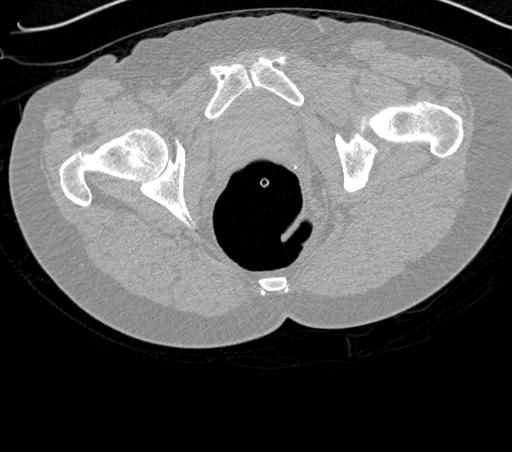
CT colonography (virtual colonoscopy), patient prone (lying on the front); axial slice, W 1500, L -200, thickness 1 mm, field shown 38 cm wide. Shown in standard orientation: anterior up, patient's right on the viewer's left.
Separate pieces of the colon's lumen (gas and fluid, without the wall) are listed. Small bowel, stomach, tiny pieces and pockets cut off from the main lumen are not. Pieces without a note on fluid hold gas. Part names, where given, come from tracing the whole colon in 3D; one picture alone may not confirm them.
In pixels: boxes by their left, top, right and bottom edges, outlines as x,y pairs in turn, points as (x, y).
Height: about 16 cm below the top of the iliac crests. One piece of colon lumen.
1. Rectum, across the midline: (l=213, t=161, r=311, b=270); 5.4 cm wide.